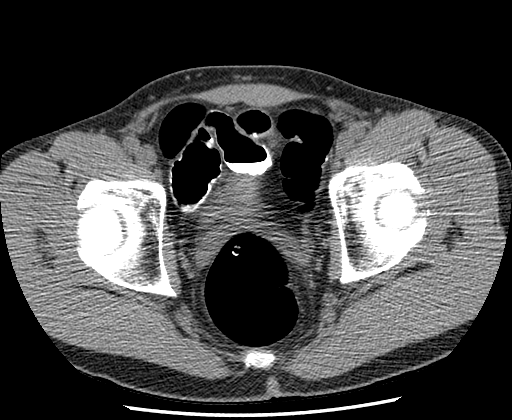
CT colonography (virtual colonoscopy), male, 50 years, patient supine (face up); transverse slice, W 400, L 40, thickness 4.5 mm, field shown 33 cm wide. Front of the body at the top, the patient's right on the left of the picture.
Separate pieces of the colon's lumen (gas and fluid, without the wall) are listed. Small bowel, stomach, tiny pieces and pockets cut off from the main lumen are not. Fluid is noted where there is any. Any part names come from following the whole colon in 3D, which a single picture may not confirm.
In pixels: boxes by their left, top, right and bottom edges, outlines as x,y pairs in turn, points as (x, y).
The slice lies about 14 cm below the iliac crests. Colon lumen: 2 pieces.
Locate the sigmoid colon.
On the patient's left, (l=281, t=111, r=330, b=200), 2.2 cm wide.
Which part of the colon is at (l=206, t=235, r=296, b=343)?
Rectum near the sigmoid colon, 4.3 cm wide.